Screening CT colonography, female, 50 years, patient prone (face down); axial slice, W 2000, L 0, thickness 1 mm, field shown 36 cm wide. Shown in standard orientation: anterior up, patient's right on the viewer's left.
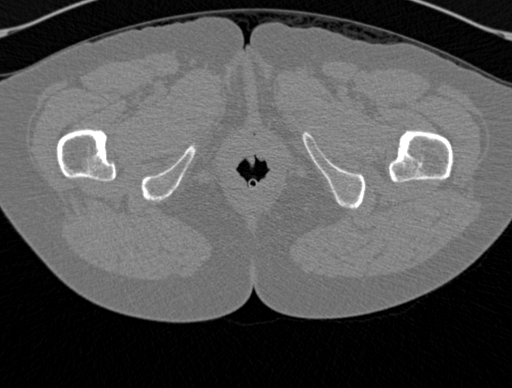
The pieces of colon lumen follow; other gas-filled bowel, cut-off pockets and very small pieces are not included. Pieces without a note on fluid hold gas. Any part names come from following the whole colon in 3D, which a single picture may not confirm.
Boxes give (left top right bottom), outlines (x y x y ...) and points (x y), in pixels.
The slice lies about 21 cm below the iliac crests. Colon lumen: one piece.
Rectum, near the midline, at outline (256 158 259 162 265 162 267 171 258 180 255 175 246 180 238 171 237 168 244 160 248 163 250 169 253 168 255 166): 0.9 cm wide.